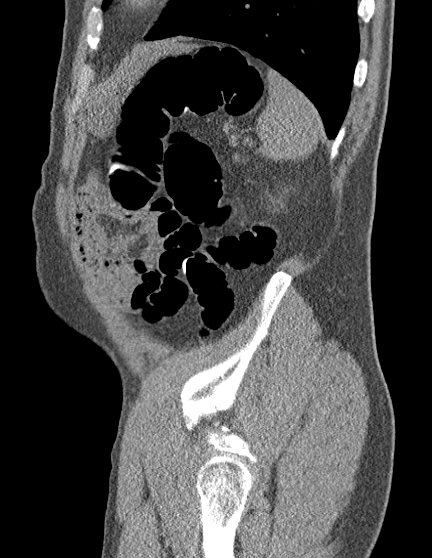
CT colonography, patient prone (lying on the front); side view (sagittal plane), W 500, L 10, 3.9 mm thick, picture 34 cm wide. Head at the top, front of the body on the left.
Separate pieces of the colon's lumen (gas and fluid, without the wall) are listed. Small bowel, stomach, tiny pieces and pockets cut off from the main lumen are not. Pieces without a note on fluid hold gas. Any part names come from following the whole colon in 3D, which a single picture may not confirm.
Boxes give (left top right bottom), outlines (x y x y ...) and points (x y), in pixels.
The plane lies 11 cm left of the midline. The open lumen of the colon shows in 6 places.
Transverse colon at (111 172 151 208): 2.4 cm wide. Left colic (splenic) flexure running into the transverse colon at outline (207 48 216 48 220 53 233 49 239 53 246 67 258 76 259 94 238 114 230 113 227 106 234 104 232 101 239 93 233 90 226 100 223 88 219 89 221 101 215 109 202 114 184 103 181 111 173 115 166 105 159 103 157 108 167 119 167 126 163 134 155 137 160 142 161 155 159 161 150 158 157 168 151 169 158 176 153 177 133 160 125 161 127 155 119 130 127 101 161 62 186 56 193 61): 3.6 cm wide. Sigmoid colon at outline (168 277 172 278 185 288 185 297 173 312 166 314 160 312 157 317 154 316 151 318 146 315 147 311 150 308 154 309 156 305 156 303 151 299 151 296 153 294 158 295 163 291 162 286 166 284 166 278): 1.8 cm wide. Descending colon at (165 141 223 223): 3.9 cm wide. Sigmoid-descending junction at outline (189 259 213 265 223 274 218 280 221 283 226 283 223 289 231 293 230 307 215 327 206 323 204 312 208 310 208 307 201 303 199 298 202 295 194 290 189 280 187 274): 2.2 cm wide, gas, with bright residue at its wall. Descending colon at outline (257 227 267 229 273 235 271 255 265 260 256 261 251 259 247 265 238 267 227 259 219 261 212 254 212 249 217 251 221 249 220 243 224 239 233 238 239 246 243 242 241 235 246 232 249 232 254 239 257 239 259 234): 1.8 cm wide.